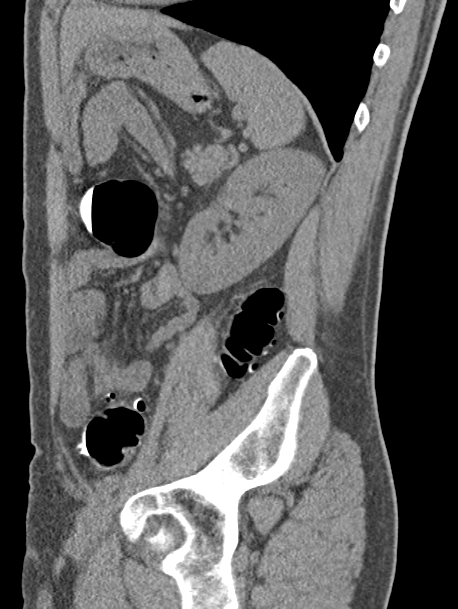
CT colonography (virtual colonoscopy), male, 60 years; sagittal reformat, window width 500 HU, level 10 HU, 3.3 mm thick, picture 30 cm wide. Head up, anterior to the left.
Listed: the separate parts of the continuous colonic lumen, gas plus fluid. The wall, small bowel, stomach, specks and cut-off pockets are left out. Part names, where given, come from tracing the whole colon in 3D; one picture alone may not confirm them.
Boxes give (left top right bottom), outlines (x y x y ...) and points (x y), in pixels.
Position: prone (face down), as the fluid layers on the anterior side.
The plane lies 6 cm left of the midline. Colon lumen: 5 pieces.
1. Transverse colon: (80 181 155 256); 3.2 cm wide; fluid fills about 10%, tagged bright, near 740 HU, up to 11 mm deep, fluid at (80 187 95 231).
2. Sigmoid colon: outline (118 409 136 413 141 419 141 429 139 432 135 430 132 433 136 442 122 442 118 450 119 459 108 464 95 455 84 452 80 445 93 421 96 419 109 421 112 417 110 410); 2.3 cm wide; about 5% fluid, contrast-tagged, about 380 HU, up to 6 mm deep, fluid at (80 436 88 452).
3. Sigmoid-descending junction: (224 357 244 376); 0.6 cm wide; gas only.
4. Sigmoid-descending junction: (227 342 249 359); 0.5 cm wide; gas-filled, no fluid.
5. Descending colon near the sigmoid colon: outline (260 290 277 290 281 295 281 303 272 310 274 322 268 319 262 322 271 328 271 335 265 344 260 346 258 353 254 353 237 341 233 335 233 328 237 317 244 312 247 302); 2.0 cm wide; gas only.